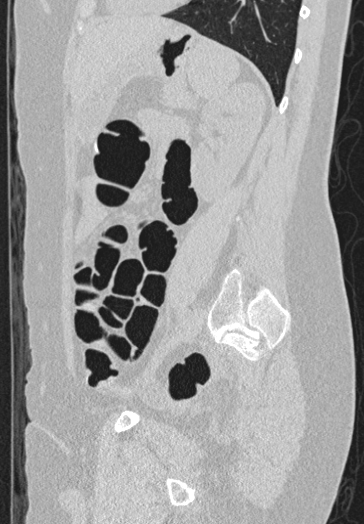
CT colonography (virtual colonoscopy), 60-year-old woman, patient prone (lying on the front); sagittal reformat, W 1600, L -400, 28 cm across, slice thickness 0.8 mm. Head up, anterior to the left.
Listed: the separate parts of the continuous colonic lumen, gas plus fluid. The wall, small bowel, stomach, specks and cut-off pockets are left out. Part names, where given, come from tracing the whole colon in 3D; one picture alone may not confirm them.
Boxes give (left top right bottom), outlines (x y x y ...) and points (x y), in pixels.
The plane lies 4 cm left of the midline. 4 separate pieces of colon lumen.
Sigmoid colon at outline (89 349 105 354 110 362 108 367 110 369 116 370 117 374 109 375 105 379 100 379 95 385 90 385 89 377 93 373 86 363 86 351): 1.6 cm wide, gas-filled, no fluid. Transverse colon at (94 120 149 187): 3.5 cm wide, gas only. Transverse colon at (97 184 128 206): 1.5 cm wide, filled with gas. Sigmoid colon at (169 353 209 399): 2.1 cm wide, filled with gas.